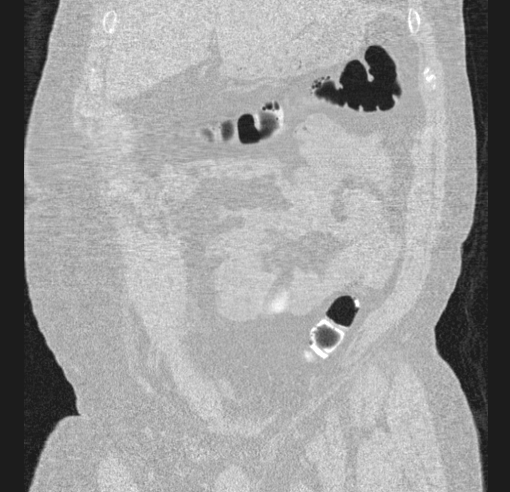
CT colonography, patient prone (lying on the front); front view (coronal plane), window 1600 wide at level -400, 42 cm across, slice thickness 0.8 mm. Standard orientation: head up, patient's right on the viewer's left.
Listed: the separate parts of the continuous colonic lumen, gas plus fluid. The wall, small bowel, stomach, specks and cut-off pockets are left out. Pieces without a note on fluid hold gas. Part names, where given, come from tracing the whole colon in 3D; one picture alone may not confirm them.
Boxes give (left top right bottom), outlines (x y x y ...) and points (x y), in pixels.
Colon lumen: 3 pieces.
Transverse colon, near the midline, at outline (268 105 271 106 272 110 275 108 282 110 284 116 278 127 275 129 269 129 266 134 254 142 242 142 238 129 239 119 243 115 250 115 254 128 258 132 261 132 265 129 260 126 259 111 264 107 267 109): 1.7 cm wide, both gas and fluid. Sigmoid colon near the descending colon, on the patient's left, at outline (345 296 356 302 357 305 350 323 342 330 341 339 326 356 315 356 311 361 304 360 303 352 310 351 313 348 312 330 320 321 332 319 327 314 328 310 339 298): 2.3 cm wide, part gas, part fluid. Left colic (splenic) flexure running into the transverse colon, on the patient's left, at outline (370 46 381 48 394 65 394 82 399 93 391 94 393 103 390 107 381 109 376 104 375 109 365 110 360 103 354 108 347 101 340 104 317 94 326 83 330 83 336 91 342 89 342 73 347 64 353 61 362 65 366 80 372 82 374 76 369 71 371 66 365 59): 2.3 cm wide.